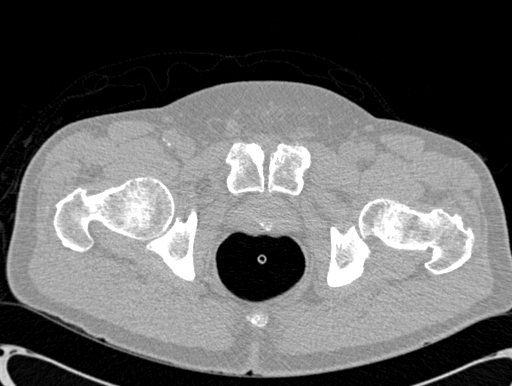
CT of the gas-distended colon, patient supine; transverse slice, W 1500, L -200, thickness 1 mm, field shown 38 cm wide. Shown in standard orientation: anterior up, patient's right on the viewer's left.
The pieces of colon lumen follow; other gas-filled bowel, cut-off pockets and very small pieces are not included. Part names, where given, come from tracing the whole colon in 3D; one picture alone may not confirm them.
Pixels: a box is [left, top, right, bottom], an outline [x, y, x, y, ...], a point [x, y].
Height: about 17 cm below the top of the iliac crests. Colon lumen: one piece.
1. Rectum, near the midline: [216, 233, 304, 300]; 4.7 cm wide; gas-filled, no fluid.